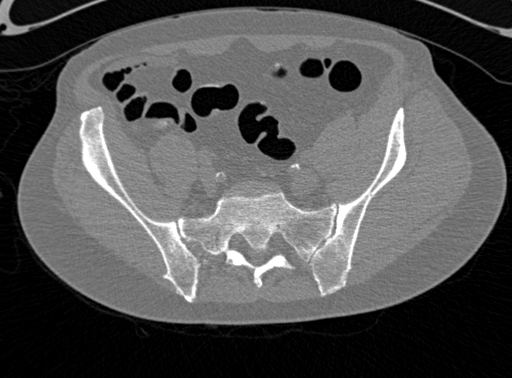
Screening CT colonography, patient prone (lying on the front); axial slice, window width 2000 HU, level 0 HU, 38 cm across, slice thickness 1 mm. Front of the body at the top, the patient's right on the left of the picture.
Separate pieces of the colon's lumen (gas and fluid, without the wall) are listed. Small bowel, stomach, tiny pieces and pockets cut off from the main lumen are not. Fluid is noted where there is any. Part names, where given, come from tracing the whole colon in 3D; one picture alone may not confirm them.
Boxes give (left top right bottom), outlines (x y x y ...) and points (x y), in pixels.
Height: about 6 cm below the iliac crests. The open lumen of the colon shows in 4 places.
Loop of colon, on the patient's right, at (192 85 237 115): 1.8 cm wide, gas, with bright residue at its wall. Loop of colon, near the midline, at outline (249 104 259 104 265 108 254 117 256 121 259 122 269 116 277 121 276 138 287 139 294 146 288 157 275 158 260 149 258 144 267 135 265 130 262 130 253 142 247 142 243 137 239 126 239 117): 1.5 cm wide. Loop of colon, on the patient's left, at (300 59 322 76): 1.3 cm wide. Loop of colon, on the patient's left, at (329 61 360 90): 2.1 cm wide.
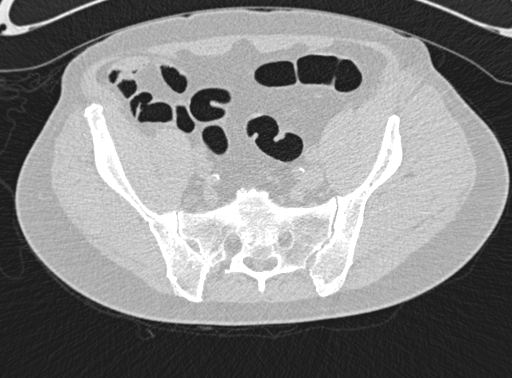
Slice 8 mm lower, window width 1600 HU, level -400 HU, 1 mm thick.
Colon lumen: 5 pieces.
Loop of colon, on the patient's right, at (190 89 229 120): 1.4 cm wide. Loop of colon, near the midline, at (203 126 226 153): 1.4 cm wide. Loop of colon, near the midline, at outline (262 116 270 117 275 121 277 132 272 138 275 143 282 140 287 133 293 134 301 140 301 150 296 157 290 160 276 158 259 147 256 142 259 134 256 131 250 135 248 134 249 122): 1.7 cm wide. Loop of colon, near the midline, at (255 62 295 85): 1.7 cm wide. Loop of colon, on the patient's left, at (297 55 360 91): 2.0 cm wide.
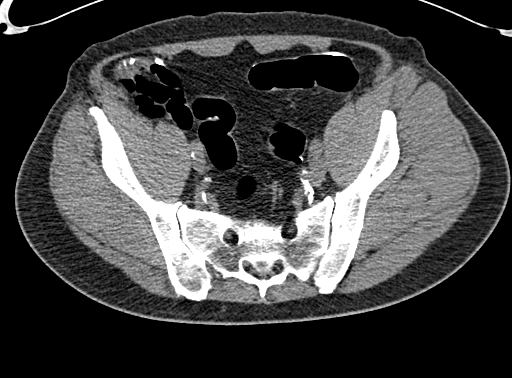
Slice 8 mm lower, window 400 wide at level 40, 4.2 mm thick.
Colon lumen: 3 pieces.
Loop of colon, near the midline, at outline (199 100 222 101 233 112 233 121 224 133 231 140 234 149 234 160 229 166 222 167 214 162 200 136 200 127 204 123 220 123 223 119 216 113 203 117 197 116 194 107): 1.9 cm wide. Loop of colon, on the patient's left, at (250 56 356 89): 2.3 cm wide, gas-filled; some tagged residue lies along the wall. Loop of colon, on the patient's left, at outline (281 127 294 129 298 131 303 137 301 151 294 154 291 159 284 157 277 152 278 145 272 139 272 136 274 134 281 135 285 131): 1.8 cm wide.